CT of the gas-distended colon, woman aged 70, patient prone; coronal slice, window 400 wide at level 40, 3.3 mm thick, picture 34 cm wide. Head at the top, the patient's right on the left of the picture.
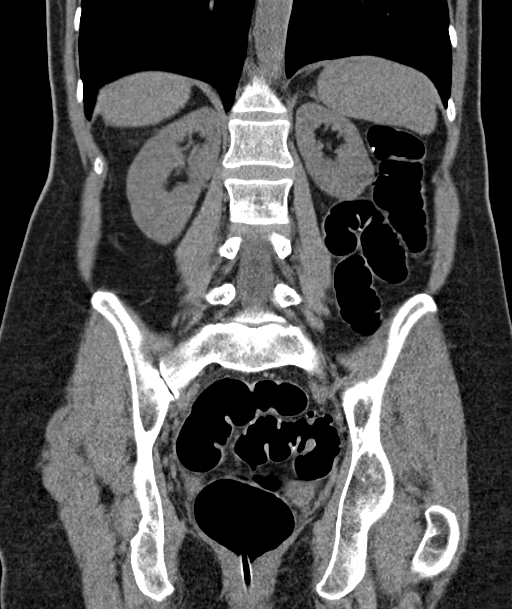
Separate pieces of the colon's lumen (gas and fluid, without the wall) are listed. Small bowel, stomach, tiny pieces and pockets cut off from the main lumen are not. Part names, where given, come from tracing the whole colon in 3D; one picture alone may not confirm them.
Boxes give (left top right bottom), outlines (x y x y ...) and points (x y), in pixels.
Colon lumen: 9 pieces.
| Part | Side | Place | Width | Content |
| --- | --- | --- | --- | --- |
| sigmoid colon | near the midline | outline (225 379 242 383 252 396 258 383 273 383 275 389 282 384 291 385 301 391 305 404 290 414 280 412 273 403 265 409 256 405 253 416 243 423 235 423 226 412 222 420 230 428 229 432 223 441 211 441 219 455 217 460 205 469 187 467 177 448 182 429 200 397) | 2.3 cm | no fluid |
| rectum | near the midline | (196 481 292 558) | 3.8 cm | gas only |
| sigmoid colon | near the midline | outline (326 416 330 418 326 424 334 429 338 443 328 471 321 476 303 477 296 466 298 458 304 458 316 449 318 442 311 434 306 436 300 449 303 439 301 432 295 435 294 443 288 439 286 446 289 452 280 460 271 457 269 440 261 445 265 460 255 462 253 466 237 451 239 441 260 418 274 418 274 427 279 432 283 424 294 425 301 421 306 427 312 427 317 419 325 419) | 1.6 cm | gas only |
| sigmoid-descending junction | on the patient's left | outline (360 202 370 205 371 211 363 221 361 214 356 209 353 215 357 225 355 228 349 224 345 226 345 229 354 238 354 247 344 253 332 251 326 241 329 235 326 230 327 219 332 214 333 209 339 205) | 1.6 cm | gas only |
| sigmoid colon | on the patient's left | (335 255 378 330) | 2.2 cm | no fluid |
| sigmoid-descending junction | on the patient's left | outline (376 216 379 218 379 224 387 226 394 235 391 240 402 249 404 274 398 281 391 281 377 273 365 254 362 236) | 2.1 cm | no fluid |
| left colic (splenic) flexure | on the patient's left | (369 126 422 157) | 1.5 cm | gas only |
| descending colon near the left colic (splenic) flexure | on the patient's left | (375 162 423 231) | 2.5 cm | no fluid |
| descending colon | on the patient's left | (405 230 423 251) | 1.0 cm | gas-filled, no fluid |